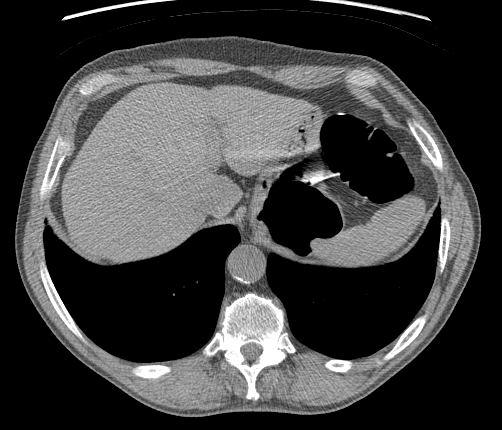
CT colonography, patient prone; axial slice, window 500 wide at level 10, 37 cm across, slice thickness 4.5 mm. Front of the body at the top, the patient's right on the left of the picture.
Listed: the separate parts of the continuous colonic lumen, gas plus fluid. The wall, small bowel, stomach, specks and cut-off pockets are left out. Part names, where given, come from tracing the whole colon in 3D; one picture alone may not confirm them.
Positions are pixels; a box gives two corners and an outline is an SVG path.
Level: about 18 cm above the top of the iliac crests. Colon lumen: one piece.
1. Left colic (splenic) flexure, on the patient's left: outline M336 115L363 122L365 131L371 128L366 142L376 130L383 132L395 147L383 156L389 159L399 156L411 179L407 191L391 199L374 201L353 188L349 178H342V173L353 170L352 167L341 171L331 168L323 147L322 128Z; 3.2 cm wide; gas-filled, no fluid.